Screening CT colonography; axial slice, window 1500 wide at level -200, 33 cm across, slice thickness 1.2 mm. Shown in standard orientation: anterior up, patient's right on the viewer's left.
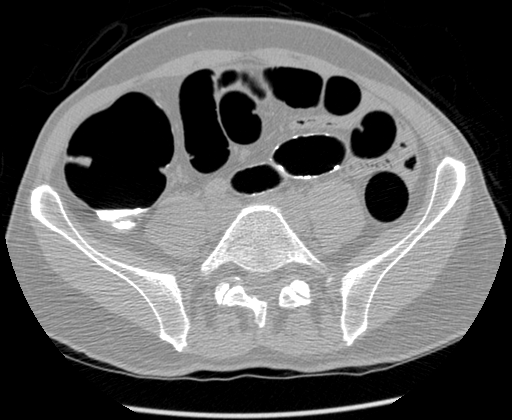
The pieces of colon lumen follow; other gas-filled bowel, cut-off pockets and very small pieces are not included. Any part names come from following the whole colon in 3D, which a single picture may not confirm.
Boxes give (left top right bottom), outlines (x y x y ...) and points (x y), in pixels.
Position: supine, as the fluid layers on the posterior side.
The slice lies about 4 cm below the top of the iliac crests. 2 separate pieces of colon lumen.
Cecum near the ascending colon, on the patient's right, at (65 92 173 220): 5.1 cm wide, about 5% fluid, tagged (1290 HU), up to 10 mm deep, fluid at (96 206 147 220). Sigmoid-descending junction, on the patient's left, at (365 172 407 221): 2.7 cm wide, gas only.